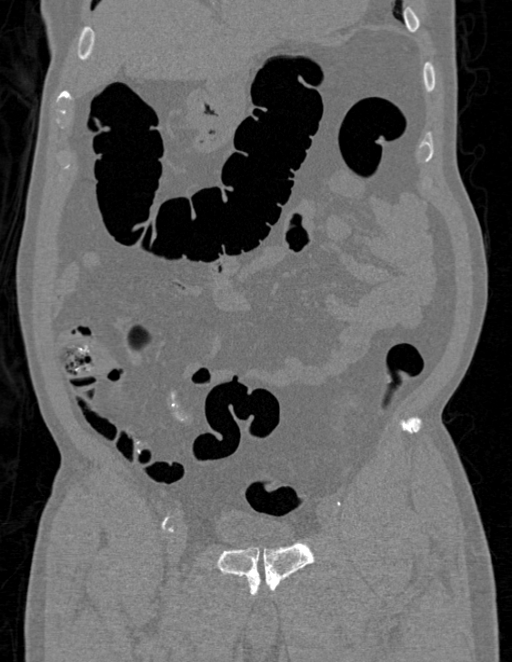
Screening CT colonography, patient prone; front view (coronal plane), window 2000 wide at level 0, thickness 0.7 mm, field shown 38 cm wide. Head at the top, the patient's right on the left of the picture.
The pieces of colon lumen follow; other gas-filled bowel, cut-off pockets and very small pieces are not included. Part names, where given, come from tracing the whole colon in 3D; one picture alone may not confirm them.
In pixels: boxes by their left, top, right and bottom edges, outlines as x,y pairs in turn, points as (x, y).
Colon lumen: 7 pieces.
1. Colonic loop, on the patient's right: (l=61, t=345, r=105, b=362); 1.3 cm wide; both gas and fluid.
2. Colonic loop, on the patient's right: (l=88, t=83, r=162, b=245); 4.5 cm wide; no fluid.
3. Colonic loop, across the midline: outline (275,57,309,59,322,73,315,85,299,73,296,77,318,93,322,111,303,160,288,169,293,182,287,200,275,204,276,221,264,222,269,230,256,246,229,255,222,243,222,253,210,261,185,253,167,258,146,249,148,227,150,249,160,207,169,199,186,198,192,221,197,217,192,196,201,190,216,187,222,202,228,201,225,190,234,188,223,182,222,169,233,153,249,155,235,147,235,133,248,116,259,119,254,109,268,110,253,103,251,87); 4.3 cm wide; gas only.
4. Colonic loop, near the midline: outline (234,376,246,387,248,396,256,389,264,389,275,398,278,422,268,434,261,437,254,435,250,430,255,415,250,413,246,418,240,418,230,402,227,409,239,432,235,450,222,457,198,458,194,443,199,436,210,433,218,441,223,439,223,435,208,422,206,399,214,387,231,382); 2.0 cm wide; gas only.
5. Colonic loop, near the midline: (l=246, t=482, r=298, b=515); 1.8 cm wide; gas-filled, no fluid.
6. Colonic loop, on the patient's left: outline (374,97,387,100,396,107,405,125,397,137,385,140,380,134,373,141,381,148,379,161,373,172,364,176,346,163,340,149,339,134,349,110,357,102); 2.9 cm wide; gas-filled, no fluid.
7. Colonic loop, on the patient's left: outline (400,344,408,344,415,348,422,360,422,368,414,375,411,375,407,371,397,369,395,373,398,382,393,385,392,383,394,380,387,363,387,357,389,350); 1.9 cm wide; no fluid.